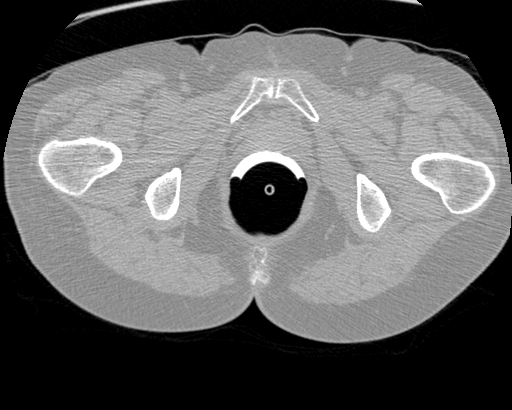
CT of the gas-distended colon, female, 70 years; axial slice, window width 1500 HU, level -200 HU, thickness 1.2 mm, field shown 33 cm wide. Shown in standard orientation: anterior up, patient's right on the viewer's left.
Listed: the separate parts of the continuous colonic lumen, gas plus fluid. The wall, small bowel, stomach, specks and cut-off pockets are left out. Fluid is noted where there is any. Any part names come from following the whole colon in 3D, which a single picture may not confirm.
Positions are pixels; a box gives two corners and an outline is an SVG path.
The fluid lies against the anterior wall of the bowel, so the patient is prone.
Height: about 16 cm below the top of the iliac crests. Colon lumen: one piece.
1. Rectum, near the midline: x1=230 y1=150 x2=306 y2=233; 4.7 cm wide; fluid fills about 20%, contrast-tagged, about 990 HU, fluid at outline M262 150L278 152L292 159L301 169L304 178L301 177L297 180L294 176L295 175L289 169L279 163L273 162H264L253 166L240 180L237 177L232 178L234 169L243 159L254 152Z.
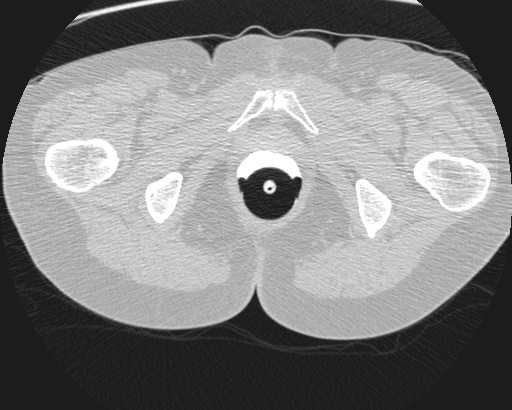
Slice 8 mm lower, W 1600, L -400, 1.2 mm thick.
The open lumen of the colon shows in one place.
1. Rectum, near the midline: x1=238 y1=151 x2=300 y2=218; 3.7 cm wide; about 35% fluid, contrast-tagged, about 950 HU, up to 19 mm deep, fluid at x1=238 y1=151 x2=300 y2=180.
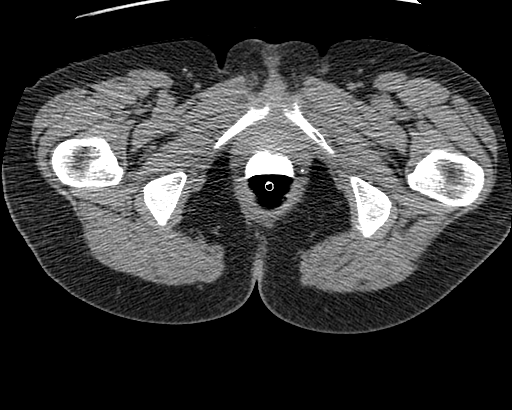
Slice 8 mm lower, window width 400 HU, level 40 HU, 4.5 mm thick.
The open lumen of the colon shows in one place.
1. Rectum, near the midline: x1=248 y1=152 x2=291 y2=197; 2.5 cm wide; fluid fills about 70%, contrast-tagged, about 970 HU, up to 17 mm deep, fluid at x1=248 y1=152 x2=291 y2=178.